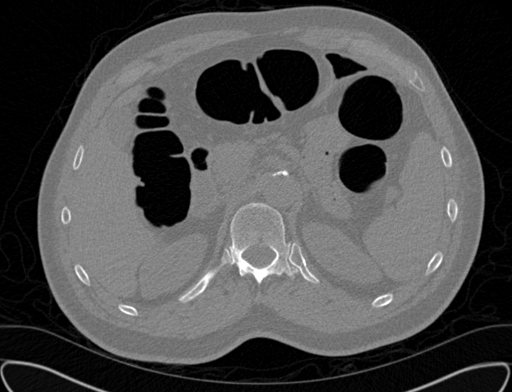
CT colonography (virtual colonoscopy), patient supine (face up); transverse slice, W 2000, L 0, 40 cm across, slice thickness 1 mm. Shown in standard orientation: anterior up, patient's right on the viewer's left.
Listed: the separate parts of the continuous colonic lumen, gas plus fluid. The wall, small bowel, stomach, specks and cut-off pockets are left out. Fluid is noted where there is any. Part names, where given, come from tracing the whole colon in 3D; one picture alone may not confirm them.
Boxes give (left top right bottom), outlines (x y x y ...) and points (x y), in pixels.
The slice lies about 14 cm above the iliac crests. Colon lumen: 7 pieces.
| Part | Side | Place | Width |
| --- | --- | --- | --- |
| hepatic flexure | on the patient's right | (133 131 189 226) | 3.8 cm |
| transverse colon near the hepatic flexure | on the patient's right | (137 116 168 127) | 0.9 cm |
| transverse colon near the hepatic flexure | on the patient's right | (139 88 164 112) | 1.1 cm |
| transverse colon | near the midline | (196 60 279 123) | 4.3 cm |
| transverse colon | on the patient's left | (257 50 317 109) | 3.9 cm |
| transverse colon near the splenic flexure | on the patient's left | (339 76 401 139) | 4.6 cm |
| descending colon | on the patient's left | (340 144 385 191) | 3.0 cm |